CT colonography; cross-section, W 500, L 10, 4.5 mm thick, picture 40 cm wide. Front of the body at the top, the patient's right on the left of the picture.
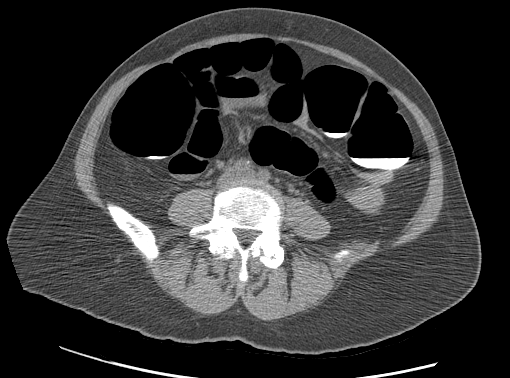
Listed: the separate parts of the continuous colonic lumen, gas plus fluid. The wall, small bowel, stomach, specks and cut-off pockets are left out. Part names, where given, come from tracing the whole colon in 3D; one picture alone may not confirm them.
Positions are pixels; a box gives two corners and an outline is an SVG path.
The fluid lies against the back wall of the bowel, so the patient is supine (lying on the back).
The slice lies about 1 cm below the top of the iliac crests. Colon lumen: 7 pieces.
1. Colon, on the patient's right: x1=112 y1=129 x2=127 y2=149; 0.4 cm wide; gas-filled, no fluid.
2. Colon, on the patient's right: x1=113 y1=65 x2=192 y2=155; 4.9 cm wide; gas, with bright residue at its wall.
3. Colon, near the midline: outline M267 126L287 134L289 143L295 140L301 142L316 157L315 165L300 175L277 167L272 161L267 164L257 162L251 153L252 142L258 130Z; 2.5 cm wide; filled with gas.
4. Colon, on the patient's left: x1=305 y1=66 x2=365 y2=136; 4.0 cm wide; under 5% fluid, contrast-tagged, about 960 HU, up to 4 mm deep, fluid at x1=326 y1=132 x2=344 y2=136.
5. Colon, on the patient's left: x1=310 y1=171 x2=321 y2=181; 0.6 cm wide; no fluid.
6. Colon, on the patient's left: x1=314 y1=180 x2=332 y2=198; 1.1 cm wide; no fluid.
7. Colon, on the patient's left: x1=349 y1=83 x2=411 y2=168; 4.1 cm wide; 15% of it is fluid, contrast-tagged, about 1040 HU, up to 10 mm deep, fluid at x1=353 y1=156 x2=407 y2=168.
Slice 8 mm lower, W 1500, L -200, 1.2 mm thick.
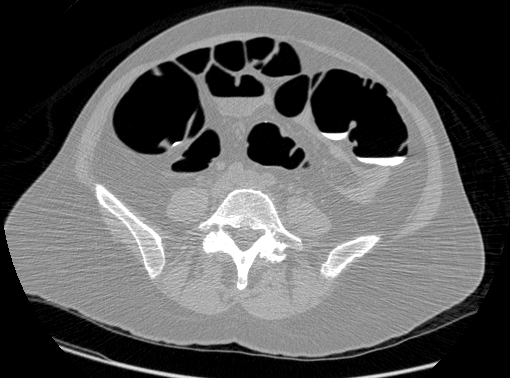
3 separate pieces of colon lumen.
1. Colon, on the patient's right: x1=113 y1=62 x2=203 y2=153; 4.9 cm wide; no fluid.
2. Colon, near the midline: x1=248 y1=123 x2=303 y2=168; 2.7 cm wide; filled with gas.
3. Colon, on the patient's left: outline M334 69L356 75L362 79L363 87L369 79V89L376 83L385 89L407 135L397 148L398 153L406 147L399 163L359 160L353 150L358 142L349 138L357 126L354 119L349 121L342 138L333 139L321 133L311 98L327 72Z; 3.8 cm wide; fluid fills about 10%, tagged bright, near 1010 HU, up to 8 mm deep, fluid at x1=321 y1=131 x2=346 y2=139 and x1=358 y1=155 x2=403 y2=164.
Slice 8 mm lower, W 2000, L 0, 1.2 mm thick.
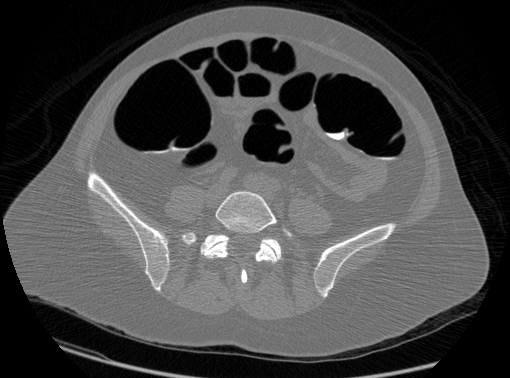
3 separate pieces of colon lumen.
1. Colon, on the patient's right: x1=115 y1=60 x2=210 y2=153; 6.4 cm wide; under 5% fluid, tagged bright, near 400 HU, up to 6 mm deep, fluid at x1=157 y1=146 x2=186 y2=153.
2. Colon, near the midline: outline M260 110L272 111L282 122H277L273 126L277 130L286 131L289 134L290 141L280 144L276 152L280 155L292 150L293 154L288 161L262 160L244 149L245 135L255 123L253 120L255 113Z; 2.6 cm wide; no fluid.
3. Colon, on the patient's left: outline M338 74L357 78L378 89L395 111L401 126L387 143L401 135L404 142L394 159L376 158L351 144L348 138L354 131H349L347 126L340 139L324 133L315 93L322 77L330 75L329 80Z; 4.0 cm wide; fluid fills about 5%, tagged bright, near 1120 HU, up to 9 mm deep, fluid at x1=324 y1=128 x2=345 y2=139 and x1=379 y1=156 x2=395 y2=160.